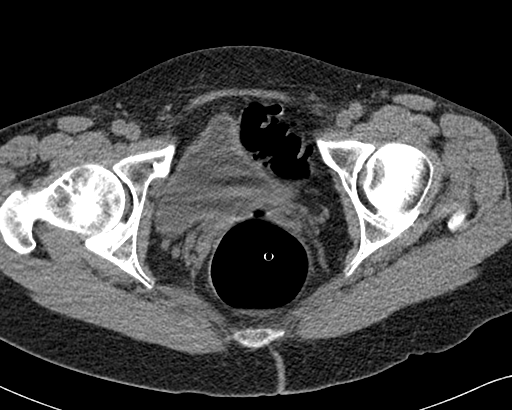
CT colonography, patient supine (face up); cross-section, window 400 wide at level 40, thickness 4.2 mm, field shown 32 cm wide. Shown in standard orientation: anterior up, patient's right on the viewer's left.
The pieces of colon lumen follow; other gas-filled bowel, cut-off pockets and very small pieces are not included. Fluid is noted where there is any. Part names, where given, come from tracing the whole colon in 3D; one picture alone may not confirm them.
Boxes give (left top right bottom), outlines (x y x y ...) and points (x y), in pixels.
Level: about 15 cm below the iliac crests. Colon lumen: 2 pieces.
| Part | Side | Place | Width |
| --- | --- | --- | --- |
| rectum | near the midline | (212 223 305 305) | 5.1 cm |
| sigmoid colon | near the midline | outline (254 108 260 108 264 116 257 126 259 131 264 131 273 122 275 127 285 126 284 138 291 135 297 139 298 148 295 159 303 161 304 171 302 173 286 174 277 171 273 167 274 155 272 153 266 152 262 155 258 147 252 148 247 145 244 137 244 115 248 109) | 1.5 cm |